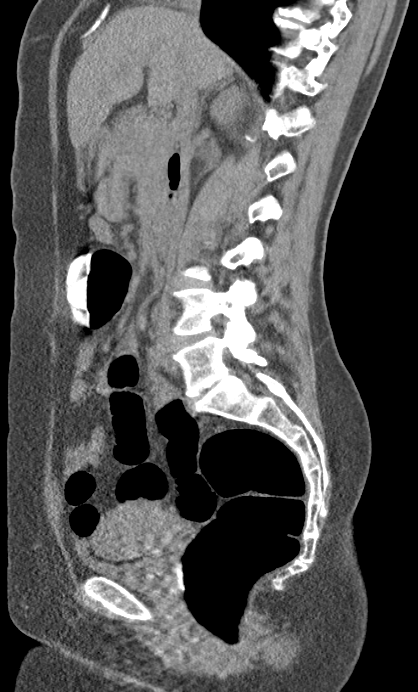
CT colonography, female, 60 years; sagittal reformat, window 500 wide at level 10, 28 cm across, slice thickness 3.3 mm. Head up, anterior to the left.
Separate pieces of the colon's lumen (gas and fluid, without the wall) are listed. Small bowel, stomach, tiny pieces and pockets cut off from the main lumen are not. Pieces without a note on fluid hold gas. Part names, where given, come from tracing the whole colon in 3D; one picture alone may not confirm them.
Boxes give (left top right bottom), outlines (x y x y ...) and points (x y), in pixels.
Position: prone, as the fluid layers on the front side.
The plane lies 2 cm right of the midline. Colon lumen: 3 pieces.
1. Colon: (67 251 130 326); 3.8 cm wide; 45% of it is fluid, contrast-tagged, about 450 HU, up to 18 mm deep, fluid at (67 253 94 326).
2. Colon: outline (243 497 299 501 303 516 297 534 284 534 296 542 295 554 256 576 236 615 233 637 227 639 202 623 191 607 184 558 203 530 217 520 222 508); 4.8 cm wide.
3. Colon: (201 431 303 495); 4.0 cm wide.